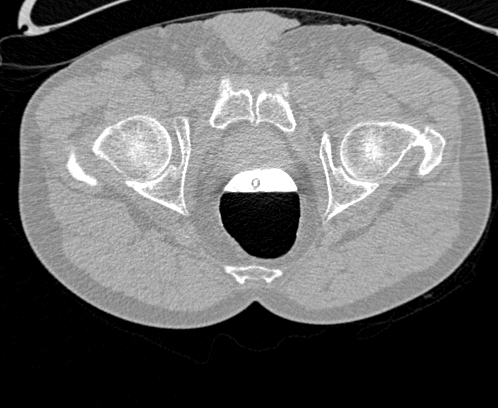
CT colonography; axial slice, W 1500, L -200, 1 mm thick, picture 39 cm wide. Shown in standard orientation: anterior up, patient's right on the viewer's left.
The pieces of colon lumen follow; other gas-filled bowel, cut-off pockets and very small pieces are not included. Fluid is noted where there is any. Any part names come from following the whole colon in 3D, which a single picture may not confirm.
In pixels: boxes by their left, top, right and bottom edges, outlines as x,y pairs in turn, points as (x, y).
The fluid lies against the anterior wall of the bowel, so the patient is prone (lying on the front).
The slice lies about 16 cm below the iliac crests. The open lumen of the colon shows in one place.
1. Rectum, near the midline: (l=220, t=168, r=299, b=257); 6.1 cm wide; 25% of it is fluid, contrast-tagged, about 1500 HU, up to 22 mm deep, fluid at (l=224, t=168, r=296, b=195).